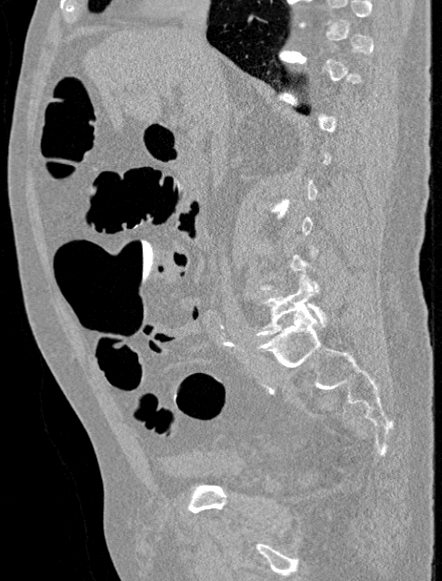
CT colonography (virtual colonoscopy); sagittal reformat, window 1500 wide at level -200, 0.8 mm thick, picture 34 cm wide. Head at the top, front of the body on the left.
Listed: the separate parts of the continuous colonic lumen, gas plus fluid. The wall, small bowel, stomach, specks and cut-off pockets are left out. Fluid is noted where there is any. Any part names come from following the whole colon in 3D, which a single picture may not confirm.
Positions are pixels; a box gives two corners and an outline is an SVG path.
Position: supine, as the fluid layers on the back side.
The plane lies 3 cm right of the midline. Colon lumen: 7 pieces.
| Part | Place | Width | Content |
| --- | --- | --- | --- |
| transverse colon | x1=41 y1=78 x2=94 y2=161 | 3.6 cm | gas |
| transverse colon | x1=47 y1=162 x2=73 y2=178 | 1.0 cm | gas |
| cecum | x1=54 y1=241 x2=152 y2=335 | 5.3 cm | about 5% fluid, contrast-tagged, about 880 HU, up to 9 mm deep, fluid at x1=141 y1=242 x2=152 y2=280 |
| transverse colon near the right colic (hepatic) flexure | x1=87 y1=167 x2=177 y2=232 | 3.3 cm | gas |
| sigmoid colon | x1=96 y1=338 x2=141 y2=390 | 2.6 cm | gas |
| sigmoid colon | outline M147 394H151L156 398V412L163 409L170 412L171 414V420L168 424V427L163 432L159 433L156 431L155 426L152 428H147L146 421L135 416V413L140 408V400Z | 1.3 cm | gas |
| sigmoid colon | x1=177 y1=373 x2=224 y2=419 | 3.3 cm | gas |